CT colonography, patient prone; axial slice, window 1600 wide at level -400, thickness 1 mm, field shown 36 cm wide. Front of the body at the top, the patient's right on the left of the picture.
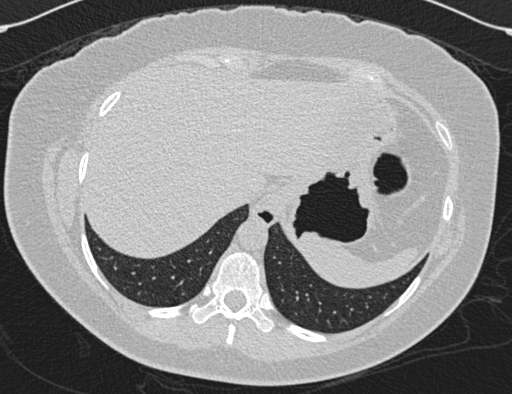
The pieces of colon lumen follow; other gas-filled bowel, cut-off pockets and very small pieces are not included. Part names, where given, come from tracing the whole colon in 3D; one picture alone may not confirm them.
In pixels: boxes by their left, top, right and bottom edges, outlines as x,y pairs in turn, points as (x, y).
Height: about 20 cm above the top of the iliac crests. Colon lumen: one piece.
| Part | Side | Place | Width | Content |
| --- | --- | --- | --- | --- |
| splenic flexure | on the patient's left | (l=374, t=154, r=406, b=193) | 1.9 cm | filled with gas |